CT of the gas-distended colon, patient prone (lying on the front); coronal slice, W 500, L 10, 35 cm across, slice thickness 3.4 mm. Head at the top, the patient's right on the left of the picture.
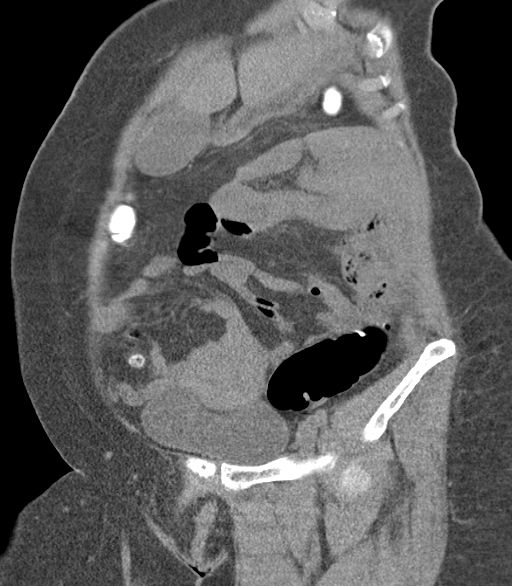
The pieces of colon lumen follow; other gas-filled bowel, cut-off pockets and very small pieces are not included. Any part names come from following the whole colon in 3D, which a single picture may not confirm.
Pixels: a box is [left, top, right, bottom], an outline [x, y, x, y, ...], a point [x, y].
3 separate pieces of colon lumen.
| Part | Side | Place | Width | Content |
| --- | --- | --- | --- | --- |
| loop of colon | on the patient's right | [110, 207, 134, 240] | 1.5 cm | fluid-filled, almost no gas, contrast-tagged, about 740 HU |
| loop of colon | on the patient's left | outline [373, 331, 381, 337, 378, 355, 347, 387, 328, 396, 321, 394, 316, 399, 303, 390, 301, 398, 306, 405, 300, 408, 272, 403, 270, 381, 285, 361, 315, 345, 338, 342, 345, 337, 367, 337] | 3.5 cm | gas-filled, no fluid |
| loop of colon | on the patient's left | [325, 91, 338, 110] | 0.9 cm | filled with fluid, tagged (800 HU) |